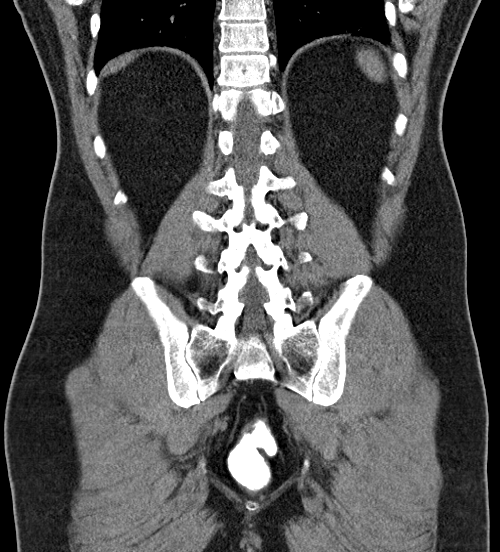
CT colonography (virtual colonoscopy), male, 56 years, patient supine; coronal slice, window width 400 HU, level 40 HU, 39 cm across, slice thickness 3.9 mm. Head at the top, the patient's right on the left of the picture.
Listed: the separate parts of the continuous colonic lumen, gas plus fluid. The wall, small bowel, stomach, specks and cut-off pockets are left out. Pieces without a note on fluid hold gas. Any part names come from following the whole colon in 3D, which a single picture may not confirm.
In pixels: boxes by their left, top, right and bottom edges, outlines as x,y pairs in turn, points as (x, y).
Colon lumen: one piece.
1. Rectum, near the midline: outline (258,421,262,421,266,426,274,440,274,446,271,447,261,439,254,439,255,450,266,463,270,476,262,488,251,491,231,472,229,458,242,438,253,434,255,430,253,425); 2.6 cm wide; filled with fluid, tagged bright, near 480 HU.